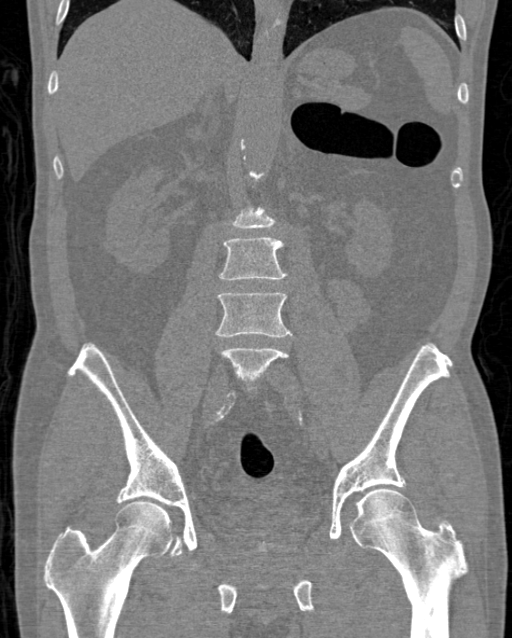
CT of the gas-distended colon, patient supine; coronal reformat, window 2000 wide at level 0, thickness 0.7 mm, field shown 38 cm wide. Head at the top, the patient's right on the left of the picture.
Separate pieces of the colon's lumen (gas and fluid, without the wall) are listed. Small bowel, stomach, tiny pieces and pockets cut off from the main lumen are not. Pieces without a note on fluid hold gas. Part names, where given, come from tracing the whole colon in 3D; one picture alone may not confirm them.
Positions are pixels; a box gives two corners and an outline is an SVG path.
The open lumen of the colon shows in 3 places.
Colon, near the midline, at x1=241 y1=434 x2=273 y2=476: 2.3 cm wide. Colon, on the patient's left, at x1=291 y1=102 x2=392 y2=157: 3.5 cm wide. Colon, on the patient's left, at x1=396 y1=122 x2=440 y2=166: 3.0 cm wide.